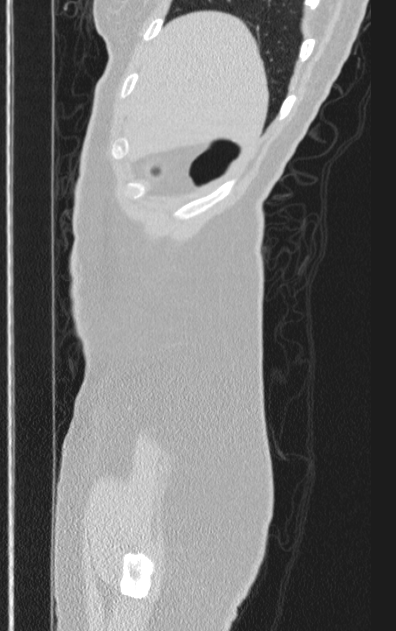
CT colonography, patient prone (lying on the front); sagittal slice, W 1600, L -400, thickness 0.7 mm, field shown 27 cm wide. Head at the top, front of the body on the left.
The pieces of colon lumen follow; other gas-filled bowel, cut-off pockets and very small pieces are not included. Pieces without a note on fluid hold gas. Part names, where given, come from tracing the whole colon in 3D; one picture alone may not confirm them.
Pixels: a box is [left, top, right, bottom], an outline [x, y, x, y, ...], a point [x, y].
The plane lies 12 cm right of the midline. One piece of colon lumen.
1. Hepatic flexure running into the ascending colon: outline [221, 140, 234, 143, 238, 148, 237, 155, 227, 164, 221, 174, 206, 182, 197, 184, 190, 174, 192, 163, 206, 152, 214, 142]; 1.9 cm wide.